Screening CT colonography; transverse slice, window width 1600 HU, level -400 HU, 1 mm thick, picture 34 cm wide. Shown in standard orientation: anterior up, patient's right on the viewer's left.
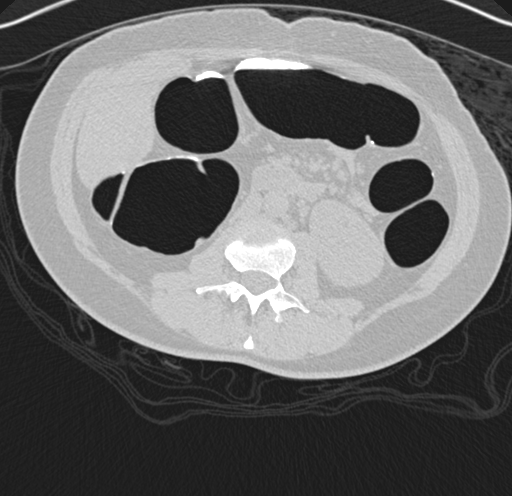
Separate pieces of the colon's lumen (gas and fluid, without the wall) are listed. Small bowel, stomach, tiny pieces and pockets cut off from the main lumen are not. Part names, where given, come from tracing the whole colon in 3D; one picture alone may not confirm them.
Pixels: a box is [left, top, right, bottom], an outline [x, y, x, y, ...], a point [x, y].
The fluid lies against the anterior wall of the bowel, so the patient is prone (lying on the front).
The slice lies about 7 cm above the iliac crests. The open lumen of the colon shows in 6 places.
Ascending colon, on the patient's right, at outline [120, 174, 122, 176, 116, 196, 108, 218, 106, 219, 95, 208, 93, 204, 93, 195, 96, 188, 103, 181]: 1.5 cm wide, filled with gas. Right colic (hepatic) flexure running into the ascending colon, on the patient's right, at [113, 159, 238, 253]: 5.9 cm wide, gas-filled; some tagged residue lies along the wall. Transverse colon, on the patient's right, at [155, 71, 237, 152]: 4.7 cm wide, under 5% fluid, tagged (1430 HU), up to 7 mm deep, fluid at [196, 71, 221, 81]. Transverse colon, on the patient's left, at [235, 58, 418, 148]: 4.8 cm wide, 5% of it is fluid, tagged (1120 HU), up to 9 mm deep, fluid at [237, 58, 308, 70]. Transverse colon, on the patient's left, at [369, 160, 432, 211]: 3.0 cm wide, no fluid. Descending colon, on the patient's left, at [385, 200, 448, 266]: 3.4 cm wide, gas-filled, no fluid.
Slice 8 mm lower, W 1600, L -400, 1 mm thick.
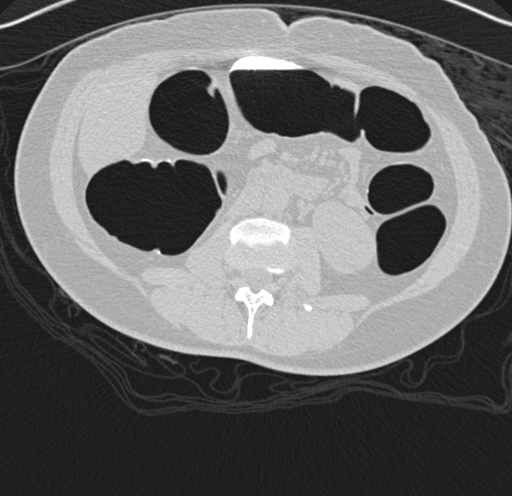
5 separate pieces of colon lumen.
Ascending colon near the right colic (hepatic) flexure, on the patient's right, at [86, 160, 220, 254]: 5.5 cm wide, gas-filled; some tagged residue lies along the wall. Transverse colon, on the patient's right, at [150, 71, 227, 153]: 4.3 cm wide, no fluid. Transverse colon, on the patient's left, at outline [255, 56, 293, 63, 315, 73, 331, 88, 336, 86, 351, 93, 354, 117, 363, 90, 379, 87, 392, 91, 416, 106, 429, 135, 416, 149, 395, 151, 375, 147, 363, 128, 352, 140, 329, 130, 295, 136, 263, 131, 244, 116, 230, 78, 236, 61]: 4.8 cm wide, about 5% fluid, tagged bright, near 1320 HU, up to 11 mm deep, fluid at [232, 56, 301, 71]. Transverse colon, on the patient's left, at [368, 165, 432, 213]: 2.9 cm wide, gas only. Descending colon, on the patient's left, at [377, 206, 444, 274]: 3.5 cm wide, gas only.
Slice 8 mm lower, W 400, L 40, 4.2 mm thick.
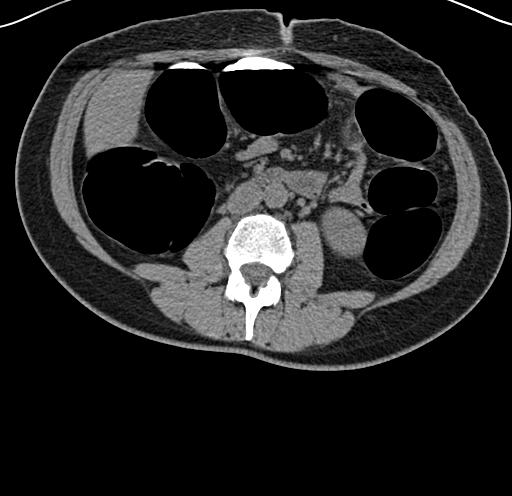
6 separate pieces of colon lumen.
Ascending colon near the right colic (hepatic) flexure, on the patient's right, at [84, 149, 211, 252]: 5.0 cm wide, no fluid. Transverse colon, on the patient's right, at [146, 63, 224, 156]: 4.7 cm wide, a little fluid, contrast-tagged, about 780 HU, up to 5 mm deep, fluid at [171, 63, 202, 69]. Transverse colon, near the midline, at [221, 58, 323, 133]: 4.8 cm wide, about 10% fluid, contrast-tagged, about 1300 HU, up to 10 mm deep, fluid at [225, 58, 292, 72]. Transverse colon, on the patient's left, at [357, 91, 435, 159]: 3.8 cm wide, gas-filled, no fluid. Descending colon, on the patient's left, at [367, 211, 439, 277]: 3.8 cm wide, filled with gas. Transverse colon, on the patient's left, at [369, 169, 435, 212]: 2.7 cm wide, no fluid.